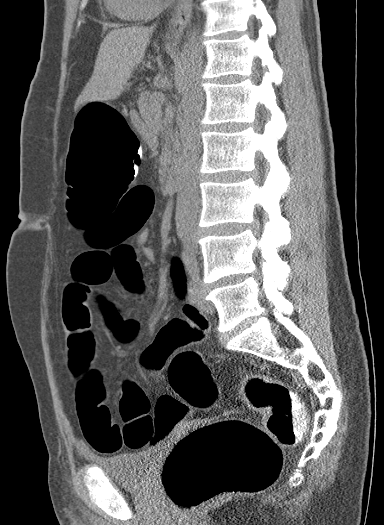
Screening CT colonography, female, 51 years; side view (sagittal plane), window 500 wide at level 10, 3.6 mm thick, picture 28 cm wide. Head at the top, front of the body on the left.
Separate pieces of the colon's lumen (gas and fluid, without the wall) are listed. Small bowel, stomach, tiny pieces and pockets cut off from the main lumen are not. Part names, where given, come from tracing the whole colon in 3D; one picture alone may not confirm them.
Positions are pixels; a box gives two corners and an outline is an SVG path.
Position: supine, as the fluid layers on the back side.
The plane lies in the midline. Colon lumen: 4 pieces.
| Part | Place | Width | Content |
| --- | --- | --- | --- |
| transverse colon | x1=66 y1=103 x2=141 y2=227 | 4.6 cm | a little fluid, tagged bright, near 570 HU, up to 4 mm deep, fluid at x1=136 y1=147 x2=141 y2=155 and x1=133 y1=164 x2=137 y2=173 |
| rectum near the sigmoid colon | x1=164 y1=422 x2=280 y2=505 | 4.9 cm | no fluid |
| sigmoid colon | x1=169 y1=353 x2=215 y2=406 | 2.6 cm | no fluid |
| sigmoid colon near the rectum | outline M254 380L266 385L279 386L299 398L300 405L293 410V413L297 416H304L306 419L305 424L297 426L301 428L297 431L302 434V440H293L291 443L284 442L268 426L271 416L278 415L287 418L290 415L288 412H275V408L270 402L256 406L248 396L247 390L248 385Z | 1.6 cm | about 25% fluid, contrast-tagged, about 280 HU, fluid at x1=288 y1=391 x2=306 y2=440 |